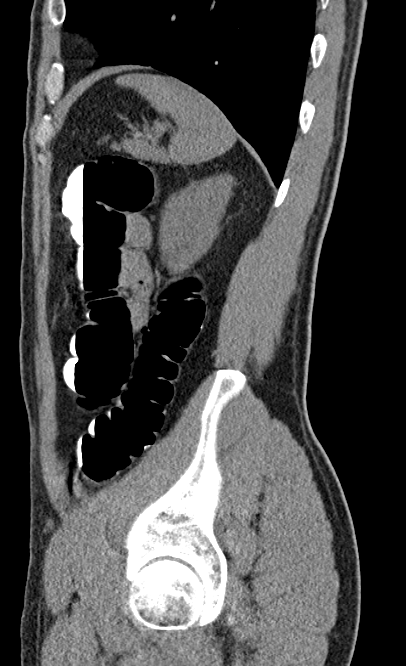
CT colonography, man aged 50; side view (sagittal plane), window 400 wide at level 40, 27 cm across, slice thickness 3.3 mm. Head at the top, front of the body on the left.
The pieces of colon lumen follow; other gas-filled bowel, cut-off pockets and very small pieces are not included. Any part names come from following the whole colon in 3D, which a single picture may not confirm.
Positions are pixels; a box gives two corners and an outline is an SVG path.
The fluid lies against the front wall of the bowel, so the patient is prone (lying on the front).
The plane lies 8 cm left of the midline. Colon lumen: 3 pieces.
1. Splenic flexure running into the transverse colon: outline M102 158H108L111 165L116 163L115 158L130 160L147 170L151 195L136 209H121L102 198L92 199L106 213L122 215L124 224L121 241L111 247L118 252L117 269L111 280L115 285L86 288L82 286L86 281L78 272L81 245L72 234L73 221L62 213V193L75 169L87 164L97 168Z; 3.0 cm wide; about 20% fluid, tagged bright, near 980 HU, up to 16 mm deep, fluid at x1=62 y1=165 x2=85 y2=279.
2. Transverse colon: x1=64 y1=299 x2=131 y2=405; 3.3 cm wide; 10% of it is fluid, tagged (860 HU), fluid at x1=64 y1=335 x2=79 y2=389.
3. Descending colon near the sigmoid colon: outline M187 283L195 288L178 299L201 301L203 315L190 341L174 344L184 351L181 359L156 352L175 366L172 377L153 376L171 386L170 398L146 397L161 408L160 426L150 430L151 443L137 455L126 453L122 467L92 477L79 463L78 442L97 438L98 418L111 423L114 410H127L123 397L136 377L150 323L163 313L160 304L171 299L170 290Z; 2.5 cm wide; under 5% fluid, tagged (560 HU), up to 4 mm deep, fluid at x1=78 y1=439 x2=83 y2=464.